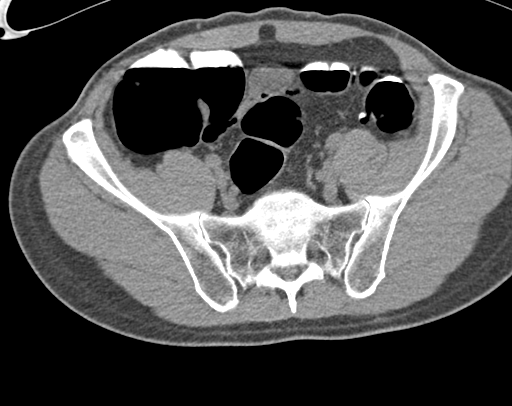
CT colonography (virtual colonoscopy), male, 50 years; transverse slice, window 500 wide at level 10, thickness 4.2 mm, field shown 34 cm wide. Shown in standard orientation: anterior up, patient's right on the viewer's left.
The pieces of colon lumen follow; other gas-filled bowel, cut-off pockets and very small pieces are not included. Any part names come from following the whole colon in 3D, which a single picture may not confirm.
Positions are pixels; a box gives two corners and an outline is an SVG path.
Position: prone (face down), as the fluid layers on the front side.
Level: about 6 cm below the iliac crests. 5 separate pieces of colon lumen.
1. Cecum near the ascending colon, on the patient's right: x1=114 y1=50 x2=243 y2=151; 4.5 cm wide; about 20% fluid, tagged bright, near 610 HU, up to 14 mm deep, fluid at x1=128 y1=50 x2=242 y2=71.
2. Sigmoid colon, near the midline: x1=231 y1=140 x2=281 y2=190; 2.8 cm wide; gas-filled, no fluid.
3. Sigmoid colon, near the midline: x1=242 y1=97 x2=300 y2=144; 2.5 cm wide; gas only.
4. Sigmoid colon, on the patient's left: x1=303 y1=64 x2=348 y2=90; 1.7 cm wide; fluid fills about 30%, contrast-tagged, about 700 HU, up to 6 mm deep, fluid at x1=304 y1=64 x2=346 y2=72.
5. Sigmoid-descending junction, on the patient's left: x1=367 y1=77 x2=412 y2=130; 2.1 cm wide; about 5% fluid, contrast-tagged, about 900 HU, up to 5 mm deep, fluid at x1=380 y1=77 x2=400 y2=83.